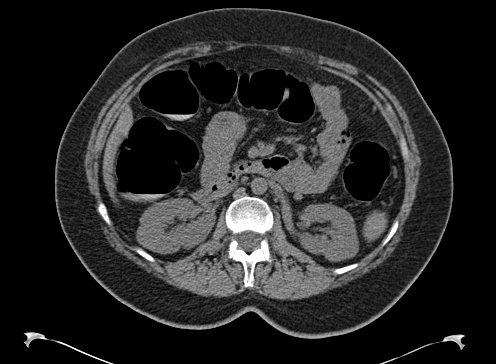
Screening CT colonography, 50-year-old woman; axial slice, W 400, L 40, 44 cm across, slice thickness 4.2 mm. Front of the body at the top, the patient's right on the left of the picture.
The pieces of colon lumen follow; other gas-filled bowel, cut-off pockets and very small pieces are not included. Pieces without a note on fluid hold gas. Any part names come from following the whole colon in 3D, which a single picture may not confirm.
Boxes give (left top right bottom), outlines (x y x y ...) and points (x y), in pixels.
The fluid lies against the back wall of the bowel, so the patient is supine (lying on the back).
The slice lies about 9 cm above the top of the iliac crests. 7 separate pieces of colon lumen.
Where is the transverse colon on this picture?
On the patient's right, (140 73 197 120), 3.5 cm wide, fluid fills about 10%, near 110 HU, up to 7 mm deep, fluid at (165 113 192 120); on the patient's right, (193 65 236 100), 2.5 cm wide; near the midline, (238 76 249 104), 0.9 cm wide; near the midline, (252 70 284 108), 2.8 cm wide; on the patient's left, outline (289 79 293 80 295 83 303 84 307 88 312 103 312 111 304 120 289 120 279 113 281 106 288 103 290 100 291 85 288 82), 2.2 cm wide.
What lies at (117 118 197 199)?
Ascending colon near the hepatic flexure, 4.5 cm wide, about 5% fluid, not tagged, about 100 HU, up to 7 mm deep, fluid at (136 192 164 199).
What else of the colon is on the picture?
Descending colon, on the patient's left, (345 143 387 199), 2.8 cm wide.